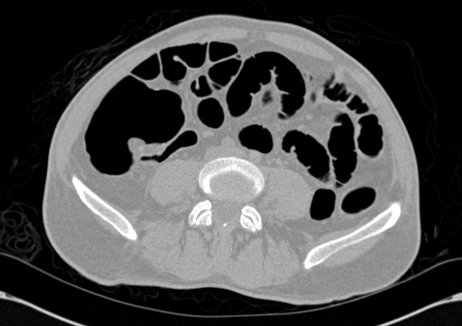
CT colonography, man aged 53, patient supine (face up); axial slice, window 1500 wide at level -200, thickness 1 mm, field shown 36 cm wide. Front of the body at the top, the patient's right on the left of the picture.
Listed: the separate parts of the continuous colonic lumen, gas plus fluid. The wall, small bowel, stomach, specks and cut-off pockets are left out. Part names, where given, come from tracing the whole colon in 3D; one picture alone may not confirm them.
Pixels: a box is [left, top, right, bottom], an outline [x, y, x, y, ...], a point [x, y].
Level: about 1 cm below the iliac crests. The open lumen of the colon shows in 2 places.
1. Cecum near the ascending colon, on the patient's right: outline [127, 76, 151, 90, 176, 94, 183, 122, 166, 141, 146, 142, 137, 136, 129, 137, 126, 144, 131, 163, 127, 170, 106, 173, 92, 163, 85, 136, 103, 99]; 4.3 cm wide; gas only.
2. Sigmoid-descending junction, on the patient's left: [342, 188, 374, 212]; 1.6 cm wide; no fluid.
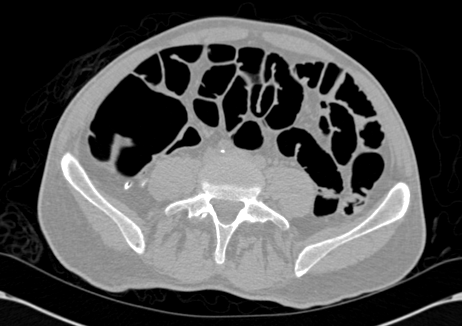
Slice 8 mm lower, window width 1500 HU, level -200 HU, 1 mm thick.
The open lumen of the colon shows in 2 places.
1. Cecum, on the patient's right: outline [130, 74, 150, 90, 178, 100, 186, 112, 186, 121, 174, 138, 152, 153, 150, 160, 133, 175, 124, 174, 117, 167, 121, 150, 135, 145, 131, 137, 114, 132, 106, 159, 94, 156, 89, 143, 90, 136, 96, 137, 90, 127, 99, 107]; 4.3 cm wide; gas only.
2. Sigmoid-descending junction, on the patient's left: [352, 153, 383, 195]; 2.3 cm wide; gas-filled, no fluid.
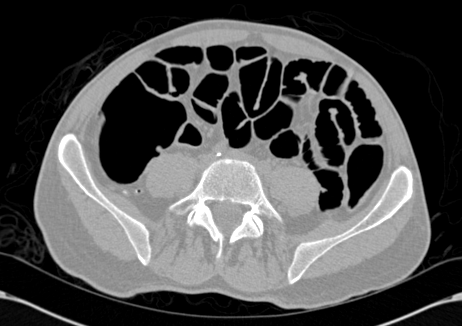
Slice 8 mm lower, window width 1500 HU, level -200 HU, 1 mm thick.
2 separate pieces of colon lumen.
1. Cecum, on the patient's right: outline [131, 73, 147, 92, 180, 103, 185, 120, 167, 146, 155, 146, 158, 154, 148, 160, 135, 180, 118, 182, 107, 174, 100, 159, 100, 135, 106, 121, 102, 107]; 4.8 cm wide; gas-filled, no fluid.
2. Sigmoid-descending junction, on the patient's left: [347, 145, 382, 206]; 2.5 cm wide; gas only.